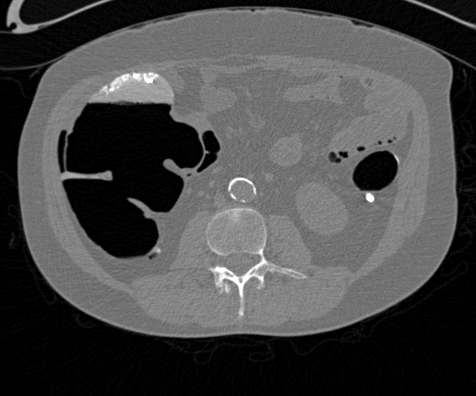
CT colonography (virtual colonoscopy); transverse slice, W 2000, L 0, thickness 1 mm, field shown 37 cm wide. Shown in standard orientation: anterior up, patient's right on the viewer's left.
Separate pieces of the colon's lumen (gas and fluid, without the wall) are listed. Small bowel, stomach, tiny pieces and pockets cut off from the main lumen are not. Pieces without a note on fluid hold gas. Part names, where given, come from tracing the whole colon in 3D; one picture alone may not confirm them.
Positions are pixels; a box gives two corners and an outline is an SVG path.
The fluid lies against the anterior wall of the bowel, so the patient is prone (face down).
The slice lies about 4 cm above the iliac crests. The open lumen of the colon shows in 2 places.
| Part | Side | Place | Width | Content |
| --- | --- | --- | --- | --- |
| colonic loop | on the patient's right | outline M130 71H154L168 81L172 88L168 114L175 122L194 129L202 154L192 167H180L169 157L162 161L165 169L182 180L181 190L168 210L156 211L135 197L126 198L154 222L157 238L143 254L116 256L88 235L63 182L71 175L87 180L113 179L110 169L87 173L68 170V136L87 105L86 99L115 75Z | 7.0 cm | fluid fills about 15%, tagged bright, near 300 HU, up to 27 mm deep, fluid at x1=86 y1=71 x2=172 y2=105 |
| colonic loop | on the patient's left | x1=353 y1=151 x2=396 y2=189 | 2.7 cm | gas |
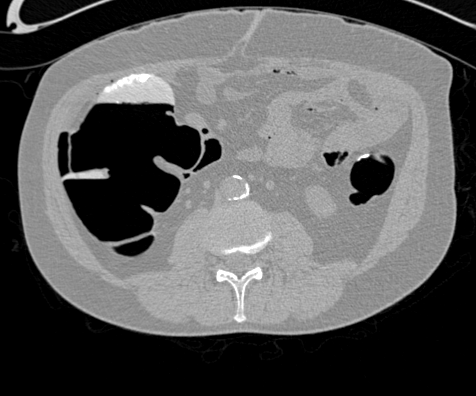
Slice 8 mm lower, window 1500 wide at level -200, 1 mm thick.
Colon lumen: 3 pieces.
| Part | Side | Place | Width | Content |
| --- | --- | --- | --- | --- |
| colonic loop | on the patient's right | outline M141 67L171 87L172 111L167 109L164 114L171 116L176 126L196 130L200 150L188 168L154 155L151 160L155 166L179 181L173 200L162 211L139 205L152 219L149 230L119 240H101L77 214L64 181L70 175L92 173L101 180L108 179L110 169L104 166L74 171L71 136L80 129L95 105L94 99L106 85Z | 6.2 cm | fluid fills about 15%, tagged bright, near 280 HU, up to 30 mm deep, fluid at x1=94 y1=67 x2=174 y2=105 and x1=67 y1=173 x2=100 y2=179 |
| colonic loop | on the patient's right | outline M148 236H152L150 244L139 253L133 255L123 254L118 252L115 248L125 244L136 242Z | 1.0 cm | gas |
| colonic loop | on the patient's left | x1=350 y1=157 x2=393 y2=204 | 2.8 cm | gas-filled; some tagged residue lies along the wall |
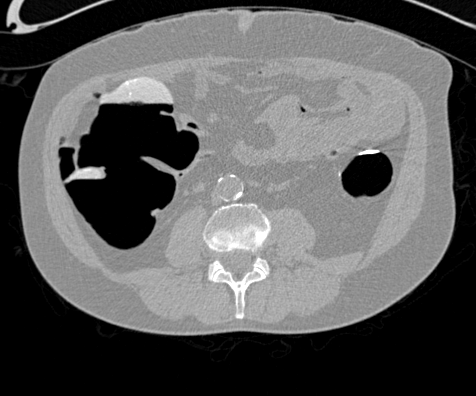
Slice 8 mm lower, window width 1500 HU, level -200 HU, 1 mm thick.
The open lumen of the colon shows in 2 places.
| Part | Side | Place | Width | Content |
| --- | --- | --- | --- | --- |
| colonic loop | on the patient's right | outline M142 75L161 81L169 89L172 110L161 109L158 113L170 116L177 132L194 134L198 147L181 169L150 155L139 156L158 171L171 175L174 190L162 208L149 211L154 223L148 235L134 246L120 248L108 243L87 221L65 185L86 168L97 169L100 180L106 177L104 165L79 166L81 139L91 131L101 95L129 78Z | 5.0 cm | 15% of it is fluid, tagged bright, near 260 HU, up to 24 mm deep, fluid at x1=99 y1=75 x2=173 y2=105 and x1=72 y1=168 x2=99 y2=180 |
| colonic loop | on the patient's left | x1=342 y1=153 x2=391 y2=196 | 3.1 cm | gas-filled; some tagged residue lies along the wall |